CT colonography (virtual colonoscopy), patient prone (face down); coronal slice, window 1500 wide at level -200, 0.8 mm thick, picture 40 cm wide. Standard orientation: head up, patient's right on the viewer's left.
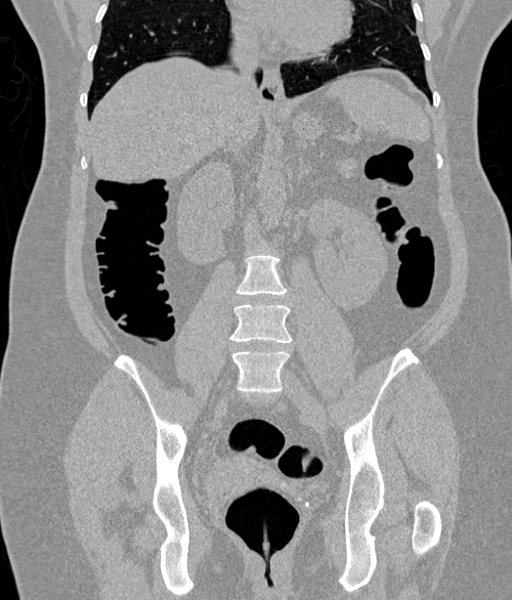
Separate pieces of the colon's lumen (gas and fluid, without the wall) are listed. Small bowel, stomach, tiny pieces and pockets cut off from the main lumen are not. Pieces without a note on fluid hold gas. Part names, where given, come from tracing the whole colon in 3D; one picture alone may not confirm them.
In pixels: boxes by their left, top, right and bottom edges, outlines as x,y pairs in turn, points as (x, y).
Colon lumen: 9 pieces.
1. Right colic (hepatic) flexure running into the ascending colon, on the patient's right: (l=96, t=179, r=174, b=340); 3.8 cm wide.
2. Rectum, near the midline: outline (257,489,275,492,298,515,291,538,270,555,271,545,265,520,262,523,263,556,250,548,226,522,227,513,234,501); 2.8 cm wide.
3. Sigmoid colon, near the midline: (l=230, t=420, r=284, b=458); 2.2 cm wide.
4. Sigmoid colon, on the patient's left: (l=278, t=446, r=306, b=477); 1.7 cm wide.
5. Sigmoid colon, on the patient's left: (l=304, t=458, r=321, b=475); 0.9 cm wide.
6. Left colic (splenic) flexure, on the patient's left: (l=365, t=145, r=412, b=184); 2.4 cm wide.
7. Descending colon near the left colic (splenic) flexure, on the patient's left: (l=377, t=198, r=390, b=208); 0.7 cm wide.
8. Descending colon near the left colic (splenic) flexure, on the patient's left: outline (395,207,404,222,399,228,397,228,393,232,393,236,395,237,392,241,390,241,386,237,386,232,382,230,382,225,377,219,377,216,381,212,384,212,390,208); 1.6 cm wide.
9. Descending colon, on the patient's left: (l=397, t=227, r=433, b=306); 2.6 cm wide.